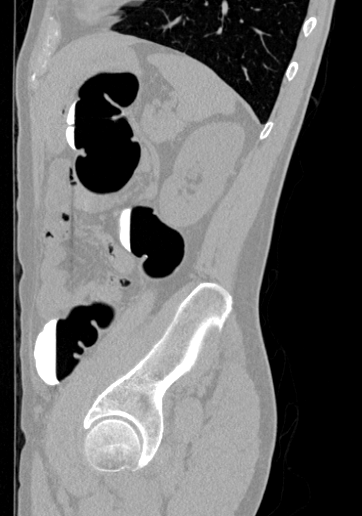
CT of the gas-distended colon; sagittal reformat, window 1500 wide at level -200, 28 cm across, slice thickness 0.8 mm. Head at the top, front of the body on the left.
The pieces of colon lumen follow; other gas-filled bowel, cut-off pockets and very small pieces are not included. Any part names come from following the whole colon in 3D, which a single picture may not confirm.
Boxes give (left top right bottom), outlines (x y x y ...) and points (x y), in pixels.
Position: prone (face down), as the fluid layers on the anterior side.
The plane lies 7 cm left of the midline. The open lumen of the colon shows in 3 places.
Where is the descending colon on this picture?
(119 207 183 276), 3.3 cm wide, 15% of it is fluid, contrast-tagged, about 1040 HU, up to 10 mm deep, fluid at (119 209 131 250).
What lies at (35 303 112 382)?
Sigmoid colon near the descending colon, 3.0 cm wide, about 35% fluid, tagged (1060 HU), up to 19 mm deep, fluid at (35 319 58 382).
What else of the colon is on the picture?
Splenic flexure running into the transverse colon, (66 73 139 192), 3.9 cm wide, 5% of it is fluid, tagged bright, near 1040 HU, up to 9 mm deep, fluid at (66 102 76 147).